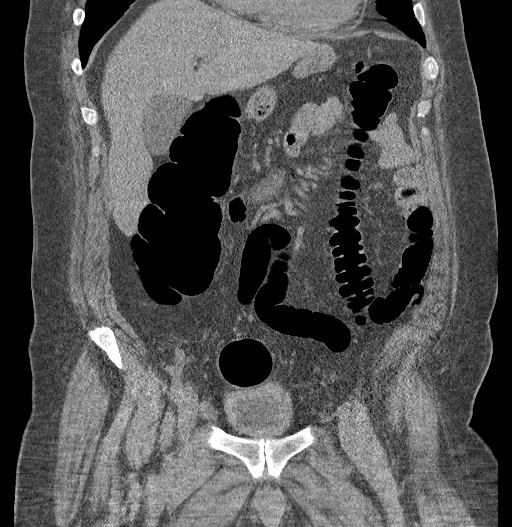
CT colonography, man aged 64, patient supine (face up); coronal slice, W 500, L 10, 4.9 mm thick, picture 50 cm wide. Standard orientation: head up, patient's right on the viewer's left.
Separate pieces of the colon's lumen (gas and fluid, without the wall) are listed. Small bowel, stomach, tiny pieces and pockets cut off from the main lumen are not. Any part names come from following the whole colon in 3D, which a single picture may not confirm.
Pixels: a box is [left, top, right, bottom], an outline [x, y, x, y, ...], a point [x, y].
Colon lumen: 8 pieces.
1. Colon, on the patient's right: outline [222, 99, 237, 110, 235, 115, 222, 114, 236, 121, 238, 131, 227, 188, 220, 195, 213, 193, 208, 197, 220, 213, 215, 234, 218, 258, 209, 282, 200, 292, 185, 293, 155, 277, 158, 284, 177, 295, 175, 301, 160, 300, 148, 291, 144, 281, 147, 276, 134, 250, 137, 238, 151, 244, 139, 231, 146, 208, 150, 205, 163, 216, 167, 214, 149, 197, 149, 185, 161, 166, 179, 163, 171, 158, 171, 148, 178, 137, 185, 136, 183, 128, 188, 120]; 6.7 cm wide; gas only.
2. Colon, near the midline: [220, 340, 270, 385]; 4.3 cm wide; no fluid.
3. Colon, on the patient's left: outline [351, 208, 354, 208, 355, 212, 345, 216, 358, 220, 356, 224, 347, 228, 354, 230, 359, 236, 356, 244, 361, 247, 355, 251, 355, 256, 365, 257, 354, 267, 359, 269, 366, 266, 370, 270, 368, 274, 363, 274, 356, 281, 360, 283, 370, 279, 371, 285, 343, 296, 340, 292, 341, 288, 350, 282, 348, 280, 339, 281, 336, 278, 345, 273, 347, 269, 343, 268, 337, 271, 335, 261, 342, 259, 345, 254, 336, 255, 333, 253, 334, 249, 341, 245, 339, 243, 332, 244, 331, 239, 340, 231, 333, 222, 340, 215, 340, 210]; 1.9 cm wide; no fluid.
4. Colon, on the patient's left: [342, 179, 358, 188]; 0.9 cm wide; filled with gas.
5. Colon, on the patient's left: [342, 192, 352, 198]; 0.6 cm wide; filled with gas.
6. Colon, on the patient's left: [349, 148, 361, 156]; 0.7 cm wide; gas only.
7. Colon, on the patient's left: outline [376, 66, 389, 67, 394, 72, 396, 83, 393, 86, 385, 85, 389, 99, 381, 114, 373, 118, 377, 120, 375, 125, 366, 128, 357, 124, 353, 105, 355, 99, 350, 90, 352, 84, 356, 82, 364, 85, 367, 80, 360, 78, 359, 75]; 3.1 cm wide; no fluid.
8. Colon, on the patient's left: [356, 317, 364, 324]; 0.7 cm wide; gas only.